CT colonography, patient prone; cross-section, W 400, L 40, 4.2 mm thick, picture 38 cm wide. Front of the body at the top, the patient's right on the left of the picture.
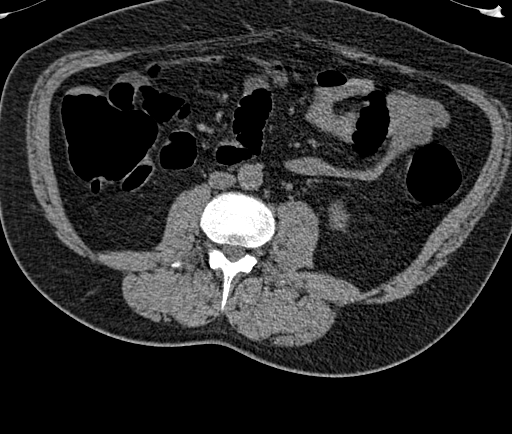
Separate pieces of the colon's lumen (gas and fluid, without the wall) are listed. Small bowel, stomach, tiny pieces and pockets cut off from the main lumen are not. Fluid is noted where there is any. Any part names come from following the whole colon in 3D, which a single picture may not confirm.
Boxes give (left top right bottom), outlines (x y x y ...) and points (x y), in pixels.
Height: about 4 cm above the iliac crests. The open lumen of the colon shows in 2 places.
| Part | Side | Place | Width |
| --- | --- | --- | --- |
| cecum | on the patient's right | (63 96 155 178) | 4.8 cm |
| descending colon | on the patient's left | (408 146 459 201) | 3.6 cm |